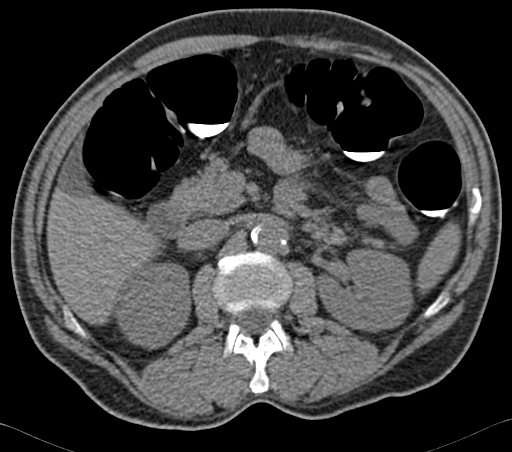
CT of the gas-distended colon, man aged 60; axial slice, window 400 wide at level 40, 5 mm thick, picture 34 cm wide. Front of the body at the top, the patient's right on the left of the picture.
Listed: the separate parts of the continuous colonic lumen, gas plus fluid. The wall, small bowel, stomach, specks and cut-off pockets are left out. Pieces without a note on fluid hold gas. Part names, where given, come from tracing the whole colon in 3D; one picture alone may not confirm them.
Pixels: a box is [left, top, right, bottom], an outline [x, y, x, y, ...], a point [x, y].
Patient supine: fluid settles along the posterior wall.
Height: about 9 cm above the iliac crests. The open lumen of the colon shows in 4 places.
| Part | Side | Place | Width | Content |
| --- | --- | --- | --- | --- |
| hepatic flexure running into the ascending colon | on the patient's right | outline [134, 81, 144, 84, 177, 133, 178, 141, 170, 132, 163, 133, 177, 149, 176, 156, 161, 168, 150, 152, 146, 171, 154, 175, 154, 181, 138, 194, 126, 195, 92, 174, 85, 145, 97, 113, 114, 111, 106, 100, 117, 90, 128, 93, 125, 85] | 4.2 cm | gas |
| hepatic flexure | on the patient's right | outline [202, 56, 221, 59, 230, 67, 232, 75, 223, 79, 235, 97, 226, 126, 205, 136, 193, 131, 189, 113, 176, 111, 148, 81, 149, 74, 158, 68] | 3.7 cm | fluid fills about 10%, tagged bright, near 1110 HU, up to 11 mm deep, fluid at [191, 121, 227, 136] |
| transverse colon | on the patient's left | outline [314, 62, 326, 63, 328, 73, 333, 71, 334, 64, 350, 62, 353, 74, 348, 84, 356, 81, 354, 99, 359, 111, 368, 109, 377, 99, 368, 82, 372, 73, 378, 69, 391, 72, 418, 101, 418, 123, 410, 130, 389, 136, 377, 157, 359, 160, 347, 155, 332, 130, 345, 112, 344, 100, 336, 98, 333, 116, 324, 121, 312, 114, 308, 92, 304, 89, 299, 99, 294, 91, 297, 74, 301, 70, 305, 75] | 3.1 cm | fluid fills about 5%, tagged bright, near 1070 HU, up to 7 mm deep, fluid at [345, 150, 382, 160] |
| descending colon | on the patient's left | [400, 144, 459, 208] | 3.8 cm | gas-filled; some tagged residue lies along the wall |